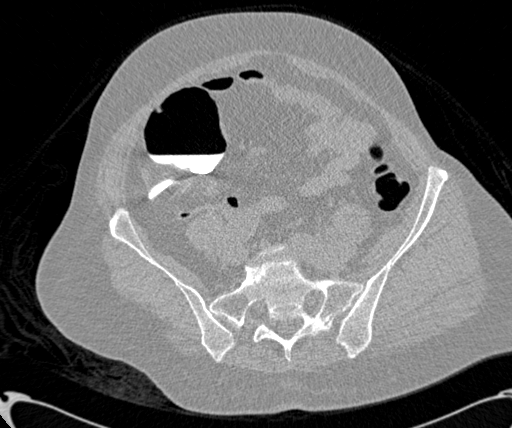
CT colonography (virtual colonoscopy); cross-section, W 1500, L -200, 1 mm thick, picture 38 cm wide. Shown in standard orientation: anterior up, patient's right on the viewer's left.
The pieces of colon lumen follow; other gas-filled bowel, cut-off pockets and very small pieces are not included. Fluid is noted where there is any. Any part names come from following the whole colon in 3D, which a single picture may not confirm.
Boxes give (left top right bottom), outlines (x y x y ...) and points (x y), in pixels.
Patient supine (lying on the back): fluid settles along the posterior wall.
Level: about 5 cm below the iliac crests. Colon lumen: 2 pieces.
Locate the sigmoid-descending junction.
On the patient's left, outline (389 173 394 175 393 177 389 178 394 179 399 186 403 182 407 183 408 190 396 206 393 209 388 210 381 208 379 205 383 197 377 191 376 181 377 179), 1.6 cm wide.
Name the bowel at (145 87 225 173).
Cecum, 4.9 cm wide, about 20% fluid, tagged (1070 HU), up to 16 mm deep, fluid at (150 152 222 173).
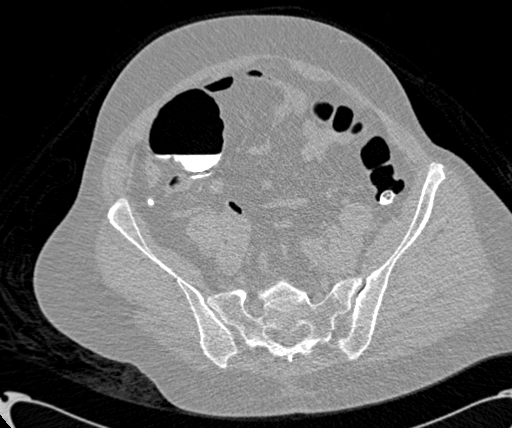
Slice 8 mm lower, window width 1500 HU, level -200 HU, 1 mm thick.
Colon lumen: 4 pieces.
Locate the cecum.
On the patient's right, (149 89 223 172), 4.9 cm wide, fluid fills about 15%, tagged (1000 HU), up to 16 mm deep, fluid at (155 152 220 172).
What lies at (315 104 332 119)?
Sigmoid colon, 1.0 cm wide.
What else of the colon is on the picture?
Sigmoid colon, on the patient's left, (333 106 352 131), 1.2 cm wide.
Sigmoid-descending junction, on the patient's left, outline (374 137 381 138 388 149 388 159 379 165 382 167 390 165 392 168 392 179 403 182 402 188 397 193 389 186 379 194 378 200 376 198 378 193 377 185 371 180 371 174 375 168 368 168 364 164 361 156 362 149), 1.8 cm wide, gas, with bright residue at its wall.
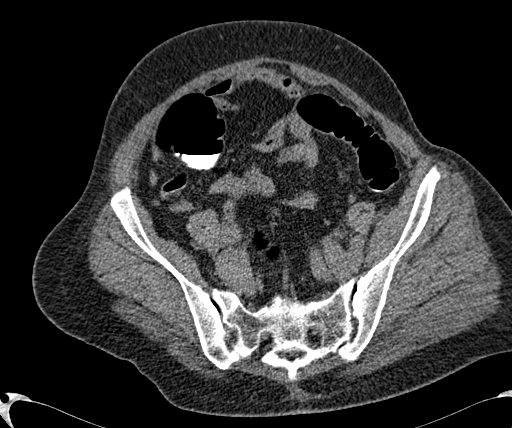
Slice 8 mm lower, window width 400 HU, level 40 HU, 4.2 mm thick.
Colon lumen: 3 pieces.
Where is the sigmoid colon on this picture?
On the patient's left, outline (316 95 331 99 338 109 346 108 352 112 361 121 360 132 367 127 371 129 371 132 355 145 353 143 354 137 348 139 345 133 340 136 337 135 334 129 323 129 307 120 301 111 301 105 306 99), 2.2 cm wide.
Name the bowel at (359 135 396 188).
Sigmoid-descending junction, 2.3 cm wide.
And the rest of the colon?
Cecum, on the patient's right, (159 95 223 166), 3.5 cm wide, about 15% fluid, tagged (900 HU), up to 12 mm deep, fluid at (176 151 218 166).